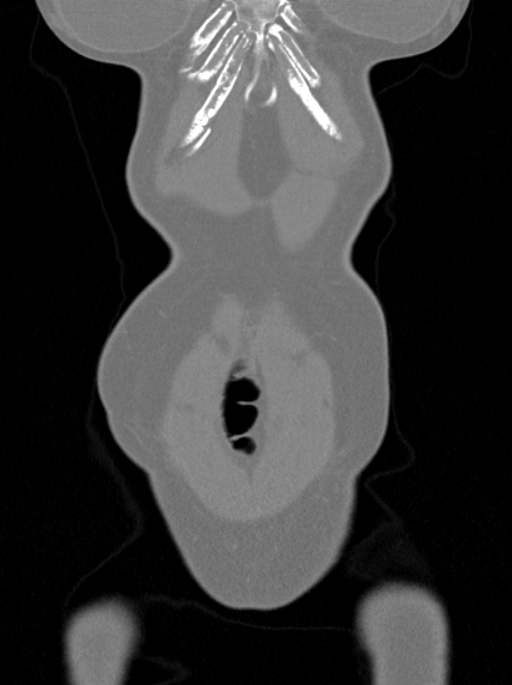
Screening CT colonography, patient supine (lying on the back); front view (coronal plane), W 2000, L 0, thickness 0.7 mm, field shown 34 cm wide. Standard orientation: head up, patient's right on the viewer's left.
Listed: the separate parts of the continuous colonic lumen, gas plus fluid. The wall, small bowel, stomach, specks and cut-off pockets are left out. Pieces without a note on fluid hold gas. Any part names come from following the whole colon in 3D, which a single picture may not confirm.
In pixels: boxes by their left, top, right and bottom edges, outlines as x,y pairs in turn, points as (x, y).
Colon lumen: 2 pieces.
1. Transverse colon, near the midline: (l=224, t=378, r=257, b=435); 1.8 cm wide.
2. Transverse colon, near the midline: (l=234, t=437, r=252, b=452); 0.8 cm wide.